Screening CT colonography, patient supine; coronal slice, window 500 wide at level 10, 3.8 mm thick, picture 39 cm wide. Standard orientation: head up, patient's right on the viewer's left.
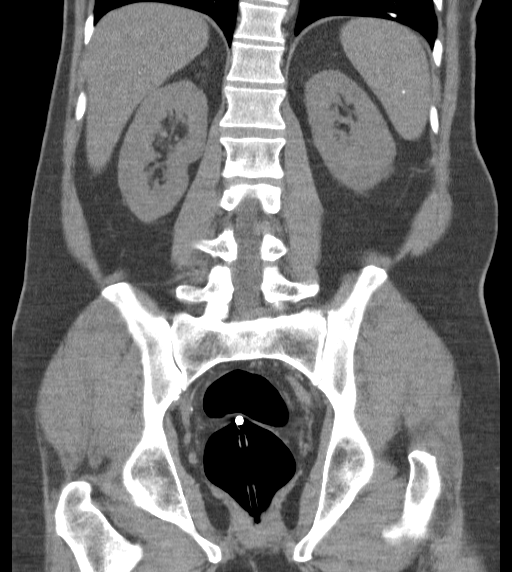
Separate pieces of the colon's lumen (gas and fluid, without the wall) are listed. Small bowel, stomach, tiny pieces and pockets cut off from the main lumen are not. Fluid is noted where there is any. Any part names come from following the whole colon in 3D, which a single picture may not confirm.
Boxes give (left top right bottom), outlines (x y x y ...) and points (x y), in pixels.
The open lumen of the colon shows in 3 places.
1. Rectosigmoid region, near the midline: (204 371 285 424); 2.9 cm wide.
2. Rectum, near the midline: outline (234 423 238 431 235 440 240 453 249 510 228 490 212 481 205 469 205 453 211 437); 2.8 cm wide.
3. Rectum, near the midline: outline (245 421 276 437 288 450 294 464 290 477 273 491 259 512 258 491 249 453 249 436 245 430 242 431 241 426 245 425); 3.1 cm wide.